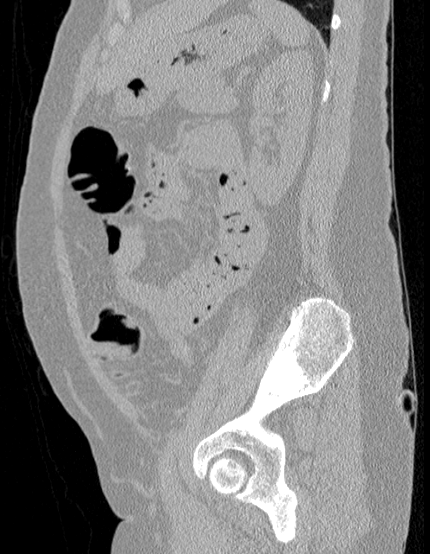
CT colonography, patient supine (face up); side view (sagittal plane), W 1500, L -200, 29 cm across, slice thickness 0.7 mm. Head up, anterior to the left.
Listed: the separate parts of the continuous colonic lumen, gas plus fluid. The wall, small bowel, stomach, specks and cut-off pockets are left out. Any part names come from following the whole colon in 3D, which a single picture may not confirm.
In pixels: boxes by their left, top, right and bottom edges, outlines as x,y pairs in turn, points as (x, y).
The plane lies 6 cm left of the midline. Colon lumen: 2 pieces.
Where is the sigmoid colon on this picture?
Outline (104,311,108,311,106,312,108,314,109,313,110,316,111,314,112,316,122,316,119,320,126,329,138,331,137,344,134,342,120,343,118,341,114,341,113,339,100,339,99,341,98,339,94,339,92,335,98,330,102,319,100,314), 1.5 cm wide, filled with gas.
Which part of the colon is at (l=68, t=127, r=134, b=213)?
Transverse colon, 2.9 cm wide, gas only.